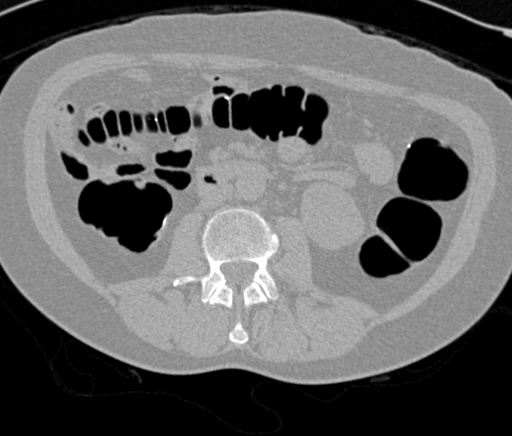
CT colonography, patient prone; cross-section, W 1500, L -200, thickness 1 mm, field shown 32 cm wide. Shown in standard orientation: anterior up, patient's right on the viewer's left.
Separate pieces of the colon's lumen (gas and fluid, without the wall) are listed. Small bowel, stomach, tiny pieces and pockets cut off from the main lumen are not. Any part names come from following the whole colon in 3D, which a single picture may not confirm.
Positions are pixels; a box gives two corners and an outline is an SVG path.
Height: about 6 cm above the iliac crests. Colon lumen: 10 pieces.
1. Ascending colon near the cecum, on the patient's right: x1=79 y1=181 x2=171 y2=251; 3.3 cm wide; gas only.
2. Transverse colon, on the patient's right: x1=88 y1=118 x2=104 y2=141; 0.9 cm wide; gas only.
3. Transverse colon, on the patient's right: x1=104 y1=111 x2=117 y2=135; 0.7 cm wide; no fluid.
4. Transverse colon, on the patient's right: x1=120 y1=111 x2=130 y2=133; 0.6 cm wide; filled with gas.
5. Transverse colon, on the patient's right: x1=166 y1=107 x2=189 y2=133; 1.4 cm wide; no fluid.
6. Transverse colon, near the midline: x1=213 y1=98 x2=228 y2=127; 1.0 cm wide; filled with gas.
7. Transverse colon, near the midline: x1=232 y1=85 x2=327 y2=143; 2.8 cm wide; gas-filled, no fluid.
8. Descending colon, on the patient's left: outline M375 236L379 237L407 262L408 266L399 272L389 273L384 276H376L368 273L361 264L360 253L364 243Z; 2.1 cm wide; gas-filled, no fluid.
9. Descending colon, on the patient's left: x1=377 y1=198 x2=440 y2=260; 3.1 cm wide; filled with gas.
10. Transverse colon, on the patient's left: x1=398 y1=138 x2=467 y2=200; 3.4 cm wide; gas only.